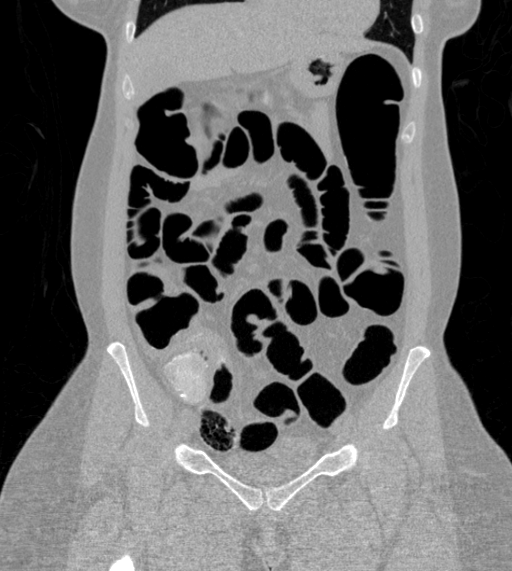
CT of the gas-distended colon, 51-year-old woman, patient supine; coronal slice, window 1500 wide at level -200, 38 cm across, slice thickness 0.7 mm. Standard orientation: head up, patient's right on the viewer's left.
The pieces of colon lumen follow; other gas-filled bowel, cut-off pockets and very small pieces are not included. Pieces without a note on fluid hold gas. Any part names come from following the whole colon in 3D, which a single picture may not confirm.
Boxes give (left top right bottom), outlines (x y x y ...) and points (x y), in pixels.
12 separate pieces of colon lumen.
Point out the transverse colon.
Transverse colon running into the hepatic flexure, on the patient's right, (136 88 197 177), 3.4 cm wide; splenic flexure running into the transverse colon, on the patient's left, (336 54 402 197), 4.2 cm wide; on the patient's left, (338 249 362 279), 1.4 cm wide; on the patient's left, (344 269 402 315), 2.7 cm wide; on the patient's left, (366 201 385 207), 0.4 cm wide.
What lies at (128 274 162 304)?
Cecum-ascending junction, 1.9 cm wide.
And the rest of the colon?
Cecum, on the patient's right, outline (182 294 194 298 197 303 195 313 189 317 186 327 178 329 169 337 165 346 158 348 152 345 138 323 137 316 140 312 153 307 162 297 178 297), 2.6 cm wide.
Cecum, on the patient's right, (164 350 209 400), 2.9 cm wide, fluid-filled, almost no gas, about 190 HU.
Sigmoid colon, near the midline, outline (251 290 259 290 267 298 275 317 260 318 255 313 249 313 245 316 244 320 255 326 250 332 251 338 260 344 258 351 246 352 238 345 238 338 232 329 233 310 242 296), 1.7 cm wide.
Sigmoid colon, near the midline, outline (276 323 282 324 285 331 293 335 297 340 298 346 302 350 299 362 301 364 307 360 310 362 309 370 296 379 291 378 288 373 285 374 278 371 267 355 268 347 272 343 273 337 265 335 264 332), 2.3 cm wide.
Sigmoid colon, on the patient's left, outline (313 374 317 374 328 381 339 392 344 402 342 411 327 426 321 425 311 416 309 409 298 393 298 388), 2.6 cm wide.
Junction of the sigmoid and descending colon, on the patient's left, outline (373 325 383 326 390 332 391 342 395 349 389 354 388 362 375 376 361 383 351 383 344 375 345 365 359 344 366 338 365 333 369 326), 2.4 cm wide.